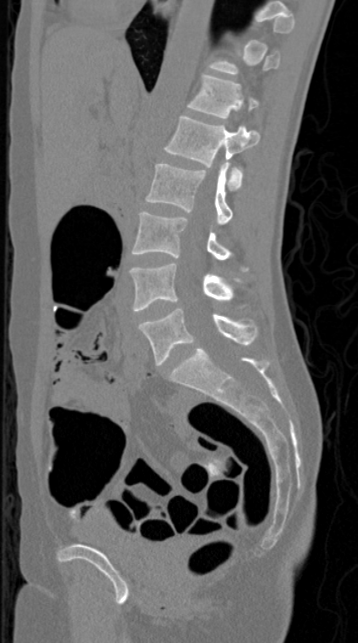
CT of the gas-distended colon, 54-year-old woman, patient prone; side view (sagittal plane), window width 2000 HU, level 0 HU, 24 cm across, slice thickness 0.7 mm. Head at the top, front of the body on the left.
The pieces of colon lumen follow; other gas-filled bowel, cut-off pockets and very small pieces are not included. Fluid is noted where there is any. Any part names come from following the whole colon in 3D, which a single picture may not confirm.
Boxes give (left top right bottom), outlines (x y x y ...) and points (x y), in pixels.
The plane lies in the midline. 5 separate pieces of colon lumen.
1. Cecum: (49 407 124 506); 4.2 cm wide.
2. Transverse colon near the right colic (hepatic) flexure: (51 205 121 310); 4.3 cm wide.
3. Transverse colon: (56 308 80 328); 1.1 cm wide.
4. Rectum near the sigmoid colon: outline (201 404 216 405 238 419 262 446 269 468 268 502 266 513 257 523 249 522 245 511 244 478 249 467 230 445 199 431 189 420 190 412); 2.0 cm wide.
5. Rectum: (189 542 230 573); 1.6 cm wide.